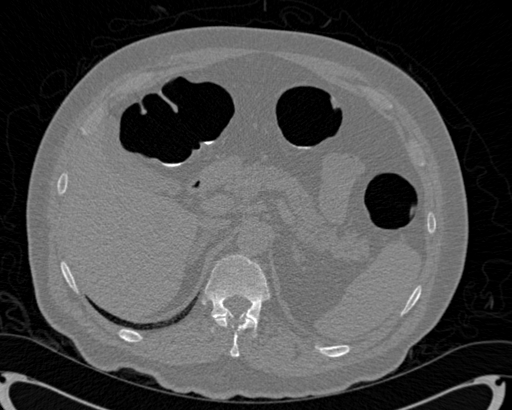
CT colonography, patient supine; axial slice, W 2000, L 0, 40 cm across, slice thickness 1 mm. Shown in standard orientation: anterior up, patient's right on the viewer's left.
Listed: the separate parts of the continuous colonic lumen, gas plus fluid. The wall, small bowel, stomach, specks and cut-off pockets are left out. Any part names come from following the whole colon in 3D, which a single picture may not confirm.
Boxes give (left top right bottom), outlines (x y x y ...) and points (x y), in pixels.
Level: about 14 cm above the iliac crests. 3 separate pieces of colon lumen.
Right colic (hepatic) flexure, on the patient's right, at (120 77 233 162): 4.2 cm wide, gas-filled; some tagged residue lies along the wall. Transverse colon, on the patient's left, at (276 87 341 145): 4.3 cm wide, gas-filled; some tagged residue lies along the wall. Descending colon, on the patient's left, at (365 174 416 228): 3.6 cm wide, gas-filled, no fluid.
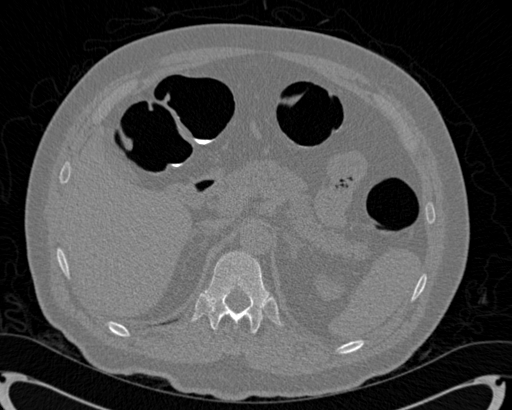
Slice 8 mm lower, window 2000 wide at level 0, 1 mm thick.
4 separate pieces of colon lumen.
Right colic (hepatic) flexure running into the ascending colon, on the patient's right, at outline (144 101 149 111 153 111 153 104 157 104 169 112 177 133 191 147 191 152 184 160 167 162 163 169 154 171 143 168 128 157 126 152 132 150 133 139 123 130 121 120 132 105): 3.7 cm wide, gas, with bright residue at its wall. Right colic (hepatic) flexure, on the patient's right, at outline (173 75 213 79 224 84 231 93 233 112 214 137 195 137 176 110 168 104 171 99 168 91 162 99 155 96 159 83): 4.3 cm wide, gas-filled; some tagged residue lies along the wall. Transverse colon, on the patient's left, at (277 82 342 145): 3.5 cm wide, gas only. Descending colon, on the patient's left, at (367 178 418 229): 3.6 cm wide, filled with gas.
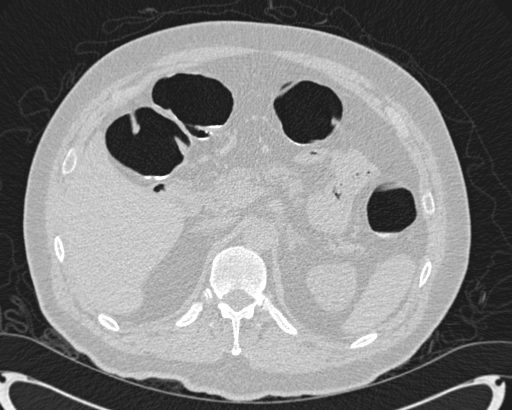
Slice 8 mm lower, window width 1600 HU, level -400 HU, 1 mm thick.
4 separate pieces of colon lumen.
Ascending colon near the right colic (hepatic) flexure, on the patient's right, at (106 108 188 175): 3.7 cm wide, gas-filled; some tagged residue lies along the wall. Right colic (hepatic) flexure, on the patient's right, at (152 74 232 136): 3.8 cm wide, gas-filled; some tagged residue lies along the wall. Transverse colon, on the patient's left, at (274 81 341 142): 4.1 cm wide, gas-filled, no fluid. Descending colon, on the patient's left, at (367 188 415 237): 3.3 cm wide, about 5% fluid, near 120 HU, up to 5 mm deep, fluid at (376 231 396 237).